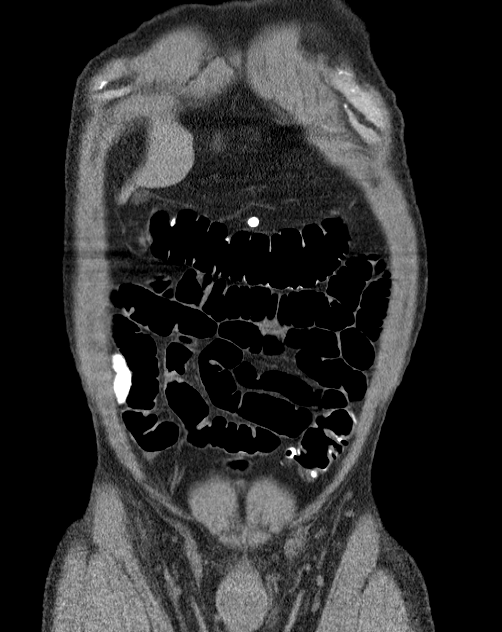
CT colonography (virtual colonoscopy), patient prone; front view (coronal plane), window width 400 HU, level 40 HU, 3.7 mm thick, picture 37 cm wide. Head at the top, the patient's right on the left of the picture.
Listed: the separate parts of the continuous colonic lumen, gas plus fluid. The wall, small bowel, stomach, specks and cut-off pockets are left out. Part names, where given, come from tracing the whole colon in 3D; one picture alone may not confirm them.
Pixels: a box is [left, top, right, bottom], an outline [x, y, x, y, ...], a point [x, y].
4 separate pieces of colon lumen.
Cecum, on the patient's right, at [115, 357, 130, 399]: 1.1 cm wide, fluid-filled, almost no gas, tagged bright, near 1140 HU. Transverse colon, across the midline, at outline [184, 212, 194, 216, 194, 224, 206, 220, 207, 235, 213, 224, 223, 226, 228, 246, 241, 233, 248, 243, 254, 235, 264, 236, 268, 255, 272, 237, 284, 230, 296, 231, 304, 250, 307, 228, 316, 226, 326, 237, 326, 223, 336, 222, 346, 249, 335, 257, 331, 272, 311, 285, 281, 288, 268, 279, 252, 284, 245, 274, 223, 275, 215, 263, 202, 270, 195, 256, 175, 262, 170, 247, 165, 256, 156, 250, 156, 221, 175, 228]: 3.0 cm wide, gas-filled; some tagged residue lies along the wall. Sigmoid colon, on the patient's left, at outline [313, 429, 319, 429, 327, 439, 334, 442, 335, 444, 332, 442, 326, 442, 324, 444, 323, 454, 327, 461, 324, 467, 305, 464, 302, 462, 302, 455, 307, 456, 309, 454, 308, 449, 305, 447, 302, 441, 307, 432]: 1.5 cm wide, gas only. Sigmoid colon, on the patient's left, at outline [342, 410, 346, 412, 350, 421, 349, 427, 344, 433, 341, 430, 337, 430, 330, 426, 323, 424, 321, 425, 318, 423, 318, 421, 326, 420, 334, 412]: 1.4 cm wide, gas-filled, no fluid.